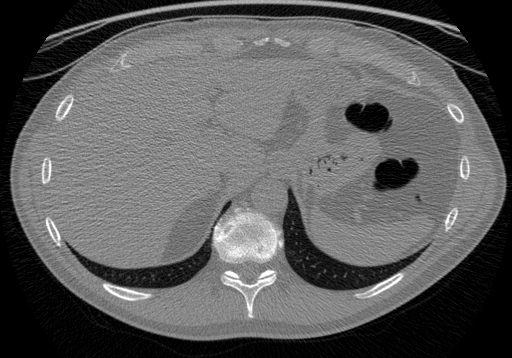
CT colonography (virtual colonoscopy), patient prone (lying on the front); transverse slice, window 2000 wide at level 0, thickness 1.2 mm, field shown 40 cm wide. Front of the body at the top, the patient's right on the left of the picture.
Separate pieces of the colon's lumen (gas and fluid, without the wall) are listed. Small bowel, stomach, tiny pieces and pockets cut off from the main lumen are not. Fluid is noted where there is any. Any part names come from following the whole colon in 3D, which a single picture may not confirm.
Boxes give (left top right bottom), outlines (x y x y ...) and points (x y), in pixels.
Height: about 20 cm above the top of the iliac crests. Colon lumen: 2 pieces.
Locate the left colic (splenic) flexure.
On the patient's left, (375 159 417 188), 2.0 cm wide.
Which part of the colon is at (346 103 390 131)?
Transverse colon, 1.9 cm wide.